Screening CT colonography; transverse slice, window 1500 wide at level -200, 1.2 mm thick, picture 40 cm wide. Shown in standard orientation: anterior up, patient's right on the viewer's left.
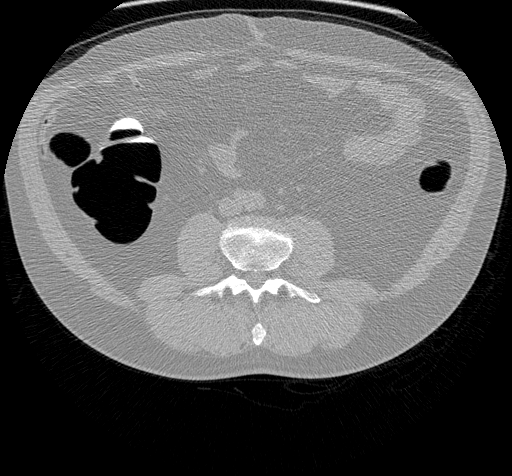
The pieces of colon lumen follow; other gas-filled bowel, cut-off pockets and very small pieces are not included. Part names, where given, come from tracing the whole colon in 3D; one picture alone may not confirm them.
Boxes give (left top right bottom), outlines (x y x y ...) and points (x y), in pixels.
The fluid lies against the front wall of the bowel, so the patient is prone (face down).
Level: about 4 cm above the top of the iliac crests. The open lumen of the colon shows in 4 places.
1. Ascending colon near the cecum, on the patient's right: (50 133 89 166); 2.2 cm wide; filled with gas.
2. Ascending colon, on the patient's right: (72 137 160 243); 4.5 cm wide; a little fluid, tagged bright, near 900 HU, up to 6 mm deep, fluid at (130 137 153 144).
3. Ascending colon running into the cecum, on the patient's right: (110 118 142 139); 1.4 cm wide; fluid fills about 65%, tagged bright, near 960 HU, up to 12 mm deep, fluid at (111 118 142 132).
4. Descending colon, on the patient's left: (420 162 449 191); 1.8 cm wide; no fluid.